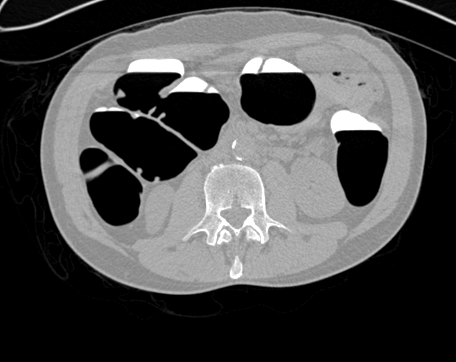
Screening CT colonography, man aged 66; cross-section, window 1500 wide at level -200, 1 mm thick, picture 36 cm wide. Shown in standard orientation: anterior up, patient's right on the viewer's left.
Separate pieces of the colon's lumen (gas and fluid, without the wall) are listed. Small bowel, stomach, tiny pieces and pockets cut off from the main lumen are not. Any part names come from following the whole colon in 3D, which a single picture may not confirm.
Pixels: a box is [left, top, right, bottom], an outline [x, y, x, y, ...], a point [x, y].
The fluid lies against the anterior wall of the bowel, so the patient is prone (lying on the front).
Level: about 6 cm above the top of the iliac crests. Colon lumen: 6 pieces.
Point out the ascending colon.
On the patient's right, [80, 148, 107, 171], 1.5 cm wide, filled with gas; on the patient's right, [87, 165, 141, 225], 3.7 cm wide, gas-filled, no fluid.
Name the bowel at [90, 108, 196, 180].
Transverse colon, 3.8 cm wide, gas-filled; some tagged residue lies along the wall.
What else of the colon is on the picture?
Transverse colon, on the patient's right, outline [139, 59, 181, 62, 182, 73, 157, 92, 161, 99, 188, 77, 201, 79, 216, 90, 227, 106, 228, 116, 211, 147, 200, 148, 162, 121, 164, 111, 152, 115, 156, 105, 145, 113, 118, 103, 126, 94, 119, 87, 115, 93, 115, 84, 127, 73, 130, 64], 4.3 cm wide, about 20% fluid, tagged bright, near 910 HU, up to 12 mm deep, fluid at [127, 59, 182, 74] and [172, 77, 216, 93].
Transverse colon, on the patient's left, [240, 58, 314, 124], 5.0 cm wide, 20% of it is fluid, tagged (950 HU), up to 13 mm deep, fluid at [242, 58, 302, 74].
Descending colon, on the patient's left, [334, 110, 387, 205], 3.8 cm wide, 20% of it is fluid, tagged (1090 HU), up to 19 mm deep, fluid at [334, 110, 381, 133].